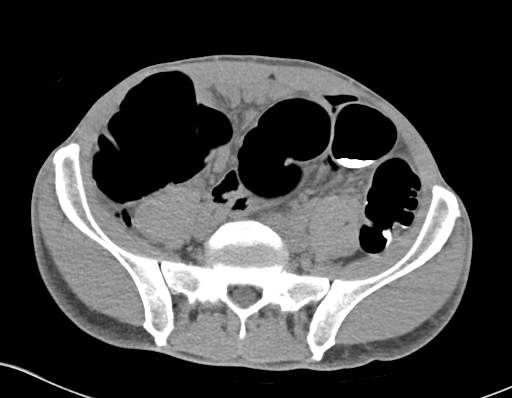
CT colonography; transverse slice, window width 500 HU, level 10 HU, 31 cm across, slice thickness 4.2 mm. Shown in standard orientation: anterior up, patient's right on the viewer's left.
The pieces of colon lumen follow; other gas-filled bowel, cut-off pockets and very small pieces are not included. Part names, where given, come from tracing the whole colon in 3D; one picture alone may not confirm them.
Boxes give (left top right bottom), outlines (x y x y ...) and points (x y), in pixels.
The fluid lies against the posterior wall of the bowel, so the patient is supine (face up).
The slice lies about 4 cm below the top of the iliac crests. The open lumen of the colon shows in 6 places.
1. Cecum near the ascending colon, on the patient's right: (95 73 205 201); 4.5 cm wide; gas only.
2. Cecum, near the midline: (200 106 230 141); 1.5 cm wide; no fluid.
3. Sigmoid colon, near the midline: outline (294 100 312 103 325 113 326 144 305 159 287 153 280 165 282 169 294 168 293 183 285 189 259 192 244 181 241 172 253 171 240 161 239 153 247 135 259 128 261 118 270 109); 3.3 cm wide; gas-filled, no fluid.
4. Sigmoid colon, on the patient's left: (333 105 395 166); 3.3 cm wide; about 10% fluid, tagged (1430 HU), up to 6 mm deep, fluid at (337 157 373 166).
5. Junction of the sigmoid and descending colon, on the patient's left: (361 227 385 251); 1.2 cm wide; gas-filled; some tagged residue lies along the wall.
6. Junction of the sigmoid and descending colon, on the patient's left: (367 161 418 228); 2.2 cm wide; gas only.